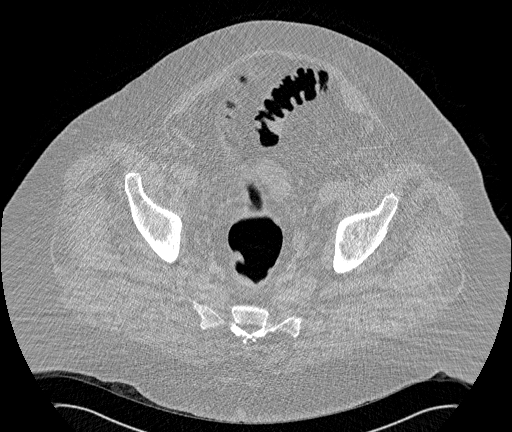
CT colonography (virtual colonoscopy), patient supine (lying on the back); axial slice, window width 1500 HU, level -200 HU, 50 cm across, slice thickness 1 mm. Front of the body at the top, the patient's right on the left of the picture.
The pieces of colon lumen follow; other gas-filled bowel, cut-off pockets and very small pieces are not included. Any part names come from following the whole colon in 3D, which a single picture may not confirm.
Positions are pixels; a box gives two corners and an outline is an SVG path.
Height: about 12 cm below the iliac crests. The open lumen of the colon shows in 5 places.
1. Colon, near the midline: x1=228 y1=218 x2=282 y2=281; 4.2 cm wide; gas only.
2. Colon, near the midline: x1=250 y1=190 x2=258 y2=203; 0.6 cm wide; gas-filled, no fluid.
3. Colon, on the patient's left: outline M300 68L304 74L308 72L307 69L312 71L315 81L313 85L315 95L313 98L306 99L305 91L301 89L298 92L301 103H298L293 95L290 96L288 99L292 109L289 110L281 106L279 108L283 114L281 117L272 111L270 116L273 119L264 115L259 119H255L261 111L266 114L269 112L264 102L265 100H274L272 95L274 88L278 89L280 85H283V80L288 76L294 81L299 76L297 71Z; 1.6 cm wide; gas only.
4. Colon, near the midline: outline M262 122L265 124V127L272 133V135L277 136L276 143L271 145L262 144L259 132V130L263 128Z; 1.3 cm wide; gas only.
5. Colon, on the patient's left: x1=319 y1=71 x2=327 y2=88; 0.8 cm wide; gas only.